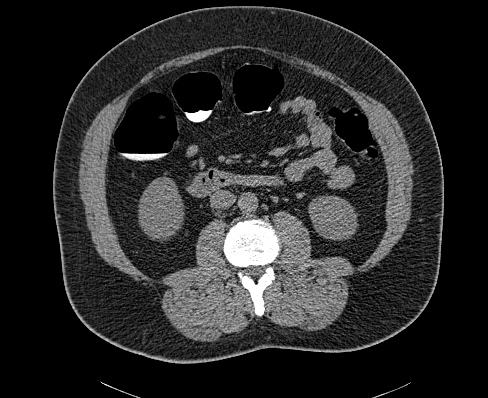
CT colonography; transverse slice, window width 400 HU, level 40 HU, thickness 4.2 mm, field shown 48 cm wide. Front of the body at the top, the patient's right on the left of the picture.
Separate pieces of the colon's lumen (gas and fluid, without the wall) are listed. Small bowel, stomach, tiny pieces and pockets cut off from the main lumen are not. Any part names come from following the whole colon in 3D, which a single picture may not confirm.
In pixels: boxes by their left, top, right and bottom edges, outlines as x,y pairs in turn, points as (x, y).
Patient supine: fluid settles along the posterior wall.
Height: about 6 cm above the iliac crests. The open lumen of the colon shows in 6 places.
1. Upper cecum or lowest ascending colon, on the patient's right: outline (142,100,142,104,153,112,149,117,171,124,174,122,176,134,174,135,171,129,167,135,170,148,164,155,156,158,136,159,124,156,119,153,115,142,115,134,129,108); 4.3 cm wide; about 10% fluid, tagged (240 HU), up to 8 mm deep, fluid at (l=119, t=152, r=165, b=159).
2. Cecum, on the patient's right: (l=153, t=95, r=168, b=108); 0.7 cm wide; gas only.
3. Transverse colon, on the patient's right: (l=174, t=73, r=220, b=121); 3.7 cm wide; about 15% fluid, tagged bright, near 590 HU, up to 13 mm deep, fluid at (l=186, t=109, r=210, b=121).
4. Transverse colon, near the midline: (l=234, t=66, r=274, b=111); 3.2 cm wide; gas-filled; some tagged residue lies along the wall.
5. Transverse colon, near the midline: (l=275, t=73, r=282, b=86); 0.5 cm wide; gas-filled, no fluid.
6. Descending colon, on the patient's left: outline (333,109,343,114,348,113,355,118,363,116,366,120,365,129,369,132,372,140,363,147,356,150,353,149,347,142,348,141,338,134,338,123,336,121,338,116,330,113); 2.3 cm wide; filled with gas.